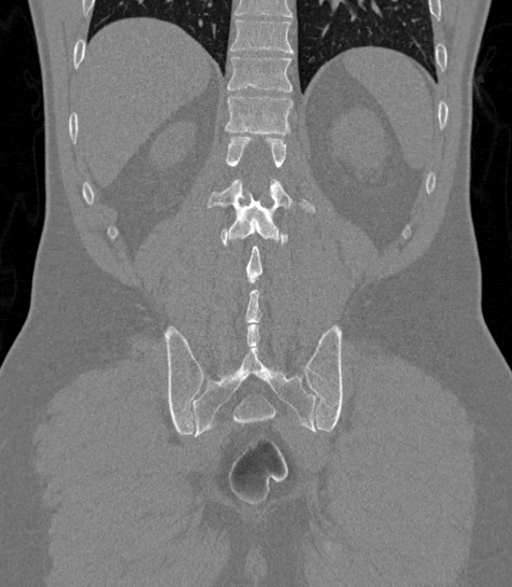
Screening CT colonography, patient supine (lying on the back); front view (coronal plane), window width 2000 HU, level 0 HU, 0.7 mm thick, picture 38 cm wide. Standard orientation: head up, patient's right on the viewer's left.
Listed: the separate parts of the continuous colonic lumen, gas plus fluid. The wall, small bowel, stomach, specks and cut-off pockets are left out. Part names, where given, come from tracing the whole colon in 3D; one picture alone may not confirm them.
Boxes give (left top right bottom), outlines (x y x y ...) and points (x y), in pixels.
One piece of colon lumen.
1. Rectum, near the midline: (231 441 287 503); 2.9 cm wide; part gas, part fluid.